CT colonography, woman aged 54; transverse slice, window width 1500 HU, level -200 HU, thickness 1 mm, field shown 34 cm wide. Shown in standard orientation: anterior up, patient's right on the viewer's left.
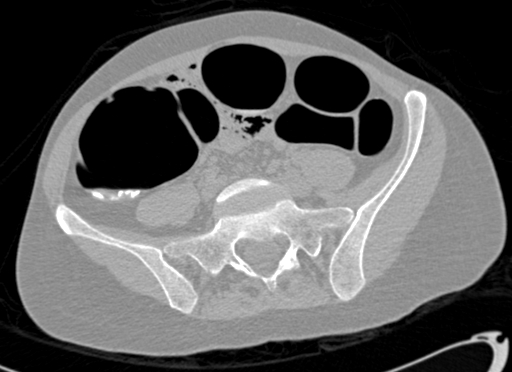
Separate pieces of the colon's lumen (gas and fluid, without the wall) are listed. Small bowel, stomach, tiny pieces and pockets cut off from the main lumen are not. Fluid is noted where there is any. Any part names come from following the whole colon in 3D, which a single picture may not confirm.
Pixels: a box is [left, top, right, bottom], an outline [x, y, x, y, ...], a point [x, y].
Position: supine (lying on the back), as the fluid layers on the posterior side.
The slice lies about 4 cm below the top of the iliac crests. The open lumen of the colon shows in 6 places.
1. Cecum near the ascending colon, on the patient's right: [77, 87, 197, 199]; 6.2 cm wide; 5% of it is fluid, contrast-tagged, about 280 HU, up to 9 mm deep, fluid at [86, 187, 144, 199].
2. Cecum, on the patient's right: outline [184, 89, 192, 89, 200, 93, 214, 109, 217, 116, 218, 129, 211, 140, 203, 141, 199, 137, 183, 111, 178, 92]; 1.8 cm wide.
3. Transverse colon, near the midline: [202, 44, 285, 108]; 4.2 cm wide; gas, with bright residue at its wall.
4. Sigmoid colon near the descending colon, on the patient's left: [275, 104, 352, 148]; 2.3 cm wide.
5. Transverse colon, on the patient's left: [295, 56, 368, 111]; 3.5 cm wide.
6. Junction of the sigmoid and descending colon, on the patient's left: [359, 100, 391, 154]; 2.1 cm wide.
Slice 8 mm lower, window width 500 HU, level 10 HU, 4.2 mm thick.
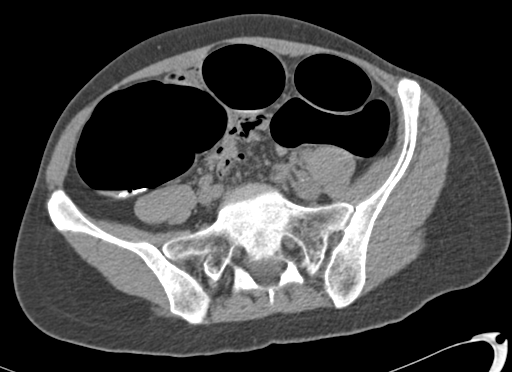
The open lumen of the colon shows in 4 places.
1. Cecum near the ascending colon, on the patient's right: [77, 82, 225, 196]; 6.2 cm wide; a little fluid, up to 6 mm deep, fluid at [131, 187, 146, 193] and [102, 188, 128, 196].
2. Transverse colon, near the midline: [203, 46, 283, 108]; 4.1 cm wide.
3. Sigmoid colon near the descending colon, on the patient's left: outline [292, 99, 336, 117, 353, 116, 370, 103, 379, 101, 387, 111, 383, 140, 369, 155, 357, 154, 331, 142, 302, 141, 292, 146, 284, 145, 273, 136, 271, 123]; 2.7 cm wide.
4. Transverse colon, on the patient's left: [296, 55, 369, 109]; 3.3 cm wide.
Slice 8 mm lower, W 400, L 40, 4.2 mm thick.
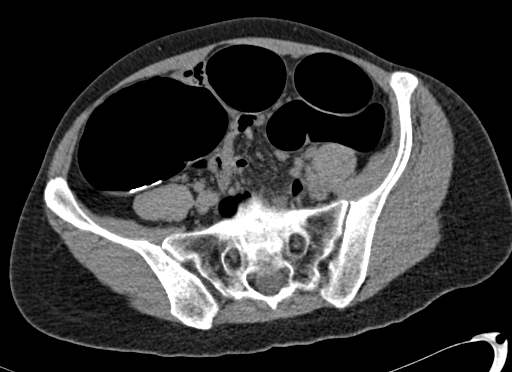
Colon lumen: 4 pieces.
1. Cecum near the ascending colon, on the patient's right: [79, 78, 225, 191]; 6.2 cm wide.
2. Transverse colon, near the midline: [212, 46, 284, 110]; 4.2 cm wide.
3. Sigmoid colon near the descending colon, on the patient's left: [268, 102, 382, 149]; 2.4 cm wide.
4. Transverse colon, on the patient's left: [296, 54, 370, 111]; 3.4 cm wide.